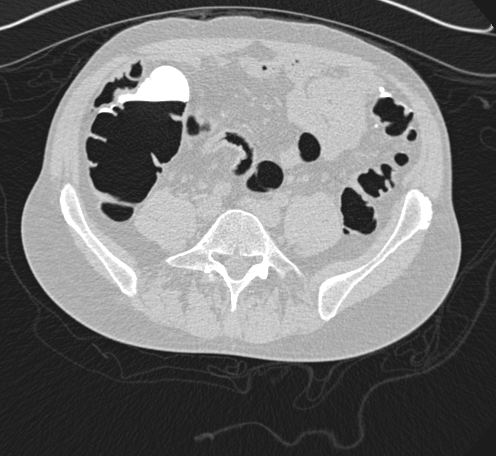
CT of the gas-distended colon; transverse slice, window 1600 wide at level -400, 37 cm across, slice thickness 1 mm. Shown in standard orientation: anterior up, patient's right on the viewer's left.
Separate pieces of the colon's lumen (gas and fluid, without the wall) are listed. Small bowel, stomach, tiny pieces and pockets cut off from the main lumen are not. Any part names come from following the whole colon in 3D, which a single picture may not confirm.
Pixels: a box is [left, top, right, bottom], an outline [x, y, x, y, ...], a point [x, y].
Position: prone, as the fluid layers on the front side.
Height: about 2 cm below the top of the iliac crests. The open lumen of the colon shows in 6 places.
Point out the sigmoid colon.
On the patient's left, outline [381, 90, 390, 94, 390, 98, 396, 106, 401, 106, 403, 108, 402, 114, 404, 117, 412, 113, 411, 118, 406, 124, 405, 128, 398, 134, 387, 133, 386, 128, 393, 123, 388, 120, 382, 121, 382, 118, 373, 110, 380, 99, 379, 94], 1.4 cm wide, about 10% fluid, tagged (800 HU), up to 7 mm deep, fluid at [379, 90, 390, 98]; on the patient's left, [395, 154, 407, 165], 0.8 cm wide, no fluid.
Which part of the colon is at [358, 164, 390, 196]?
Junction of the sigmoid and descending colon, 1.4 cm wide, gas-filled, no fluid.
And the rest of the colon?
Ascending colon near the cecum, on the patient's right, outline [166, 65, 179, 71, 187, 84, 187, 100, 181, 114, 167, 113, 173, 121, 181, 123, 179, 144, 165, 162, 160, 162, 151, 151, 153, 165, 161, 170, 155, 172, 154, 182, 140, 201, 123, 200, 95, 186, 90, 168, 98, 163, 89, 159, 86, 143, 90, 137, 105, 143, 106, 137, 91, 130, 97, 115, 117, 116, 113, 108, 125, 108, 121, 96, 135, 94, 155, 69], 4.2 cm wide, 20% of it is fluid, contrast-tagged, about 1050 HU, up to 29 mm deep, fluid at [121, 65, 187, 103].
Ascending colon, on the patient's right, [102, 204, 132, 220], 1.1 cm wide, gas-filled, no fluid.
Junction of the sigmoid and descending colon, on the patient's left, [341, 188, 375, 233], 2.0 cm wide, gas-filled, no fluid.